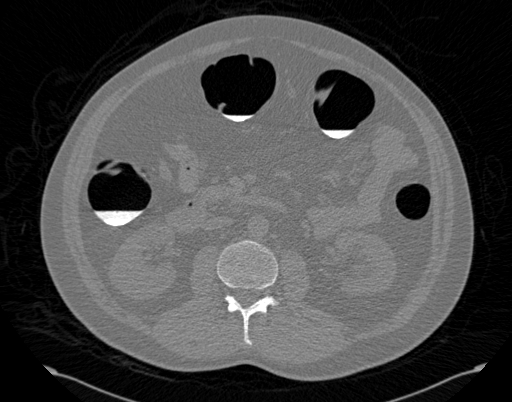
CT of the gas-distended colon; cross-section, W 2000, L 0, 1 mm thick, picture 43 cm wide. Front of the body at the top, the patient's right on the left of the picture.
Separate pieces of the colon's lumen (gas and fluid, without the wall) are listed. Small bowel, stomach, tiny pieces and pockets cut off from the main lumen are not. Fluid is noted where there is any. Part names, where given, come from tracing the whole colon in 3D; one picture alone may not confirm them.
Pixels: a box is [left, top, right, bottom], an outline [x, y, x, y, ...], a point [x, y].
The fluid lies against the back wall of the bowel, so the patient is supine (lying on the back).
Level: about 9 cm above the top of the iliac crests. The open lumen of the colon shows in 4 places.
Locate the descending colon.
On the patient's left, [396, 184, 429, 218], 2.6 cm wide.
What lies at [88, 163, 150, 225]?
Ascending colon near the hepatic flexure, 4.1 cm wide, about 20% fluid, contrast-tagged, about 1010 HU, up to 14 mm deep, fluid at [95, 209, 142, 225].
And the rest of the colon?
Transverse colon, near the midline, [201, 55, 275, 121], 4.0 cm wide, fluid fills about 5%, contrast-tagged, about 1150 HU, up to 7 mm deep, fluid at [225, 114, 251, 121].
Transverse colon, on the patient's left, [314, 70, 374, 138], 3.6 cm wide, 10% of it is fluid, tagged bright, near 1100 HU, up to 9 mm deep, fluid at [323, 128, 353, 138].
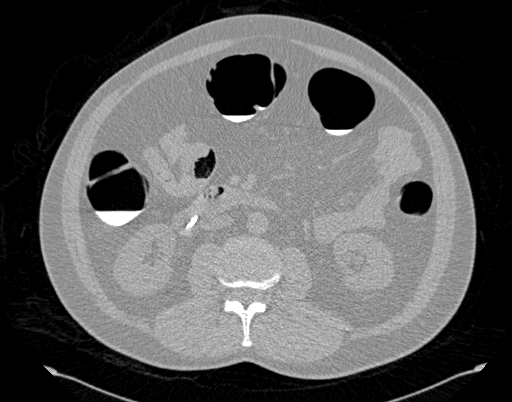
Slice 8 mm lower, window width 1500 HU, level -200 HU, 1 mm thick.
Colon lumen: 6 pieces.
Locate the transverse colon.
Near the midline, [207, 54, 273, 121], 4.4 cm wide, fluid fills about 5%, tagged (1140 HU), up to 7 mm deep, fluid at [257, 105, 264, 109] and [223, 114, 252, 121]; on the patient's left, [274, 64, 285, 96], 1.0 cm wide; on the patient's left, [308, 68, 374, 134], 4.4 cm wide, fluid fills about 5%, contrast-tagged, about 1080 HU, up to 6 mm deep, fluid at [326, 128, 351, 134].
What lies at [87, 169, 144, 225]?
Ascending colon, 4.0 cm wide, fluid fills about 20%, tagged (1000 HU), up to 13 mm deep, fluid at [96, 210, 140, 225].
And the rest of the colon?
Ascending colon, on the patient's right, outline [106, 151, 114, 151, 119, 153, 127, 161, 101, 175, 90, 179, 89, 172, 92, 160, 99, 153], 1.7 cm wide.
Descending colon, on the patient's left, [400, 182, 431, 213], 2.4 cm wide.
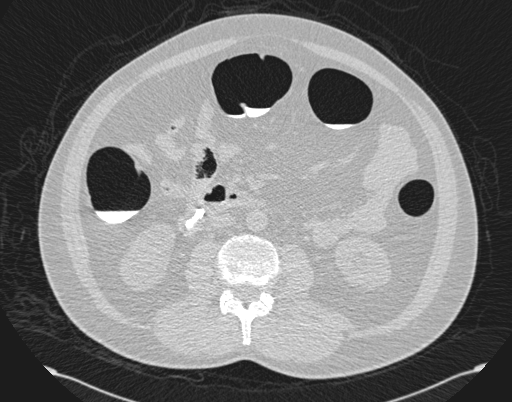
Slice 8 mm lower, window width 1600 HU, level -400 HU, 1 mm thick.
The open lumen of the colon shows in 4 places.
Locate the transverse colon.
Near the midline, [212, 54, 291, 118], 5.1 cm wide, fluid fills about 5%, contrast-tagged, about 1070 HU, fluid at [230, 106, 268, 118]; on the patient's left, [308, 69, 372, 128], 4.5 cm wide, a little fluid, tagged (980 HU), up to 4 mm deep, fluid at [328, 124, 350, 128].
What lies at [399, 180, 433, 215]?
Descending colon, 2.7 cm wide.
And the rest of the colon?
Ascending colon, on the patient's right, [87, 147, 149, 222], 4.4 cm wide, fluid fills about 10%, tagged (1060 HU), up to 12 mm deep, fluid at [96, 209, 137, 222].